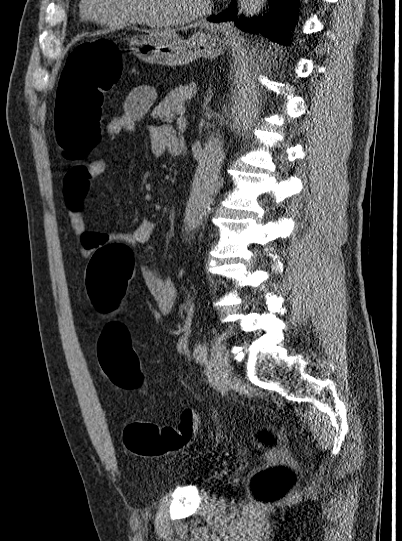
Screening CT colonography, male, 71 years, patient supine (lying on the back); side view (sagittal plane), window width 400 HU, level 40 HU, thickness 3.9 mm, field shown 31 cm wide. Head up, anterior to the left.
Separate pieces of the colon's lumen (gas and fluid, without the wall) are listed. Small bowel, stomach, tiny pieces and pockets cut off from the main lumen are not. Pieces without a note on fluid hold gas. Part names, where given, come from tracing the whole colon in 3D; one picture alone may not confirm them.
In pixels: boxes by their left, top, right and bottom edges, outlines as x,y pairs in turn, points as (x, y).
The plane lies 3 cm left of the midline. 6 separate pieces of colon lumen.
1. Transverse colon near the splenic flexure: outline (101,41,111,44,118,52,120,71,108,88,95,86,101,95,97,137,90,148,80,154,58,141,55,124,58,89,73,52,84,44,92,46); 3.4 cm wide.
2. Sigmoid colon: (l=87, t=245, r=132, b=308); 3.2 cm wide.
3. Sigmoid colon: (l=98, t=324, r=139, b=386); 2.6 cm wide.
4. Sigmoid colon: (l=124, t=424, r=183, b=454); 2.3 cm wide.
5. Sigmoid colon: (l=180, t=412, r=190, b=437); 0.7 cm wide.
6. Rectum: (l=255, t=471, r=288, b=497); 1.8 cm wide.